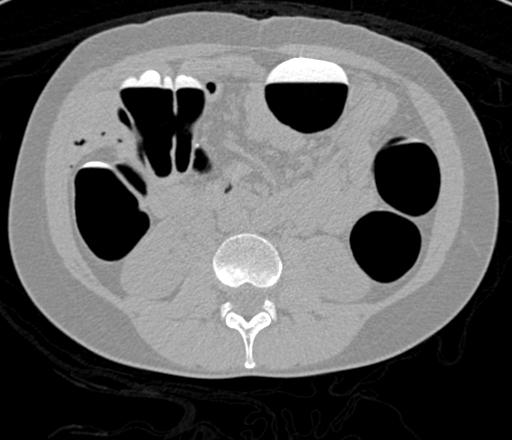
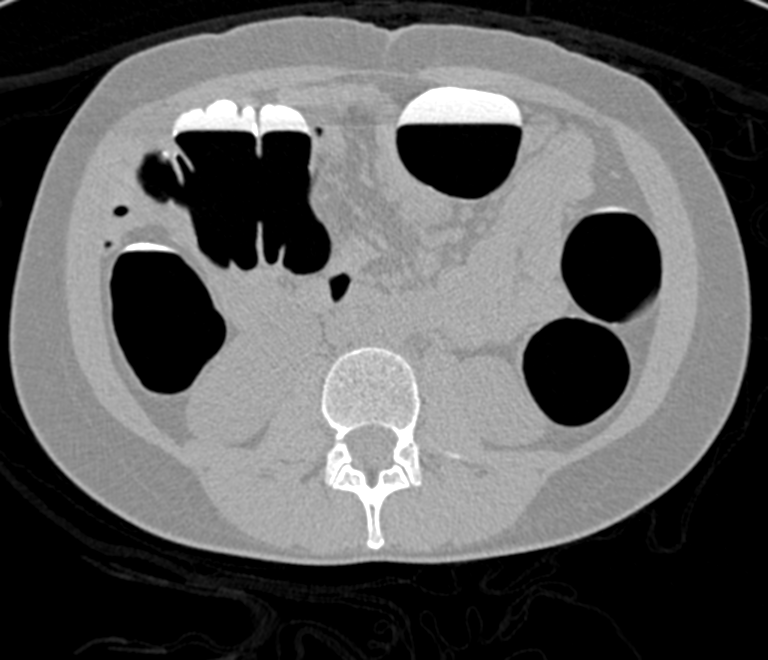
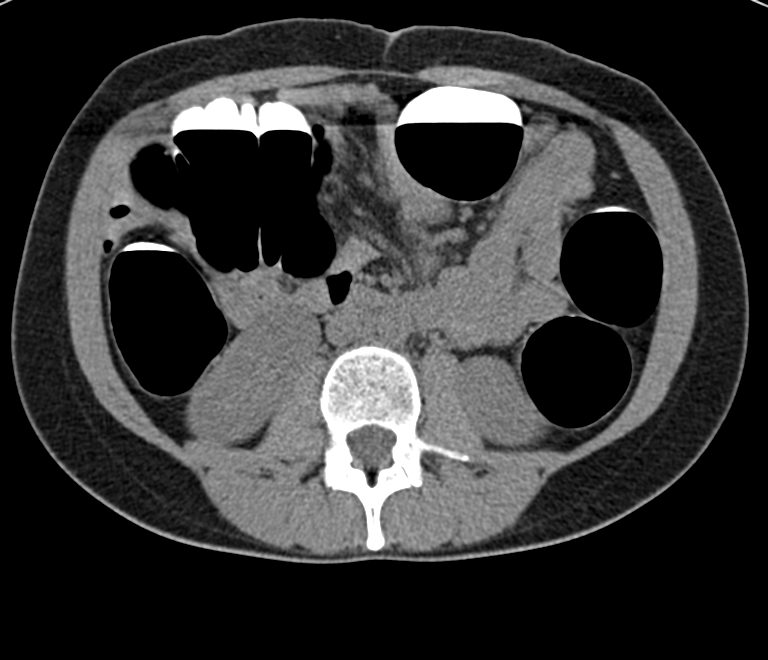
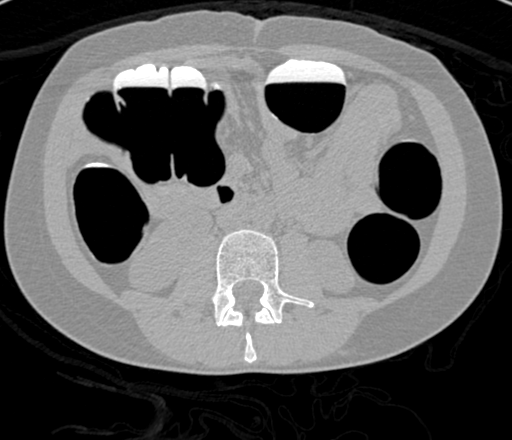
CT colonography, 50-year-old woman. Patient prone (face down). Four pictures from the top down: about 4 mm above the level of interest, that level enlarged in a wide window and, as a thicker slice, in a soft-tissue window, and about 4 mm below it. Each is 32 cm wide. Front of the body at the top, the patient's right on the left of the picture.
Height: about 6 cm above the iliac crests.
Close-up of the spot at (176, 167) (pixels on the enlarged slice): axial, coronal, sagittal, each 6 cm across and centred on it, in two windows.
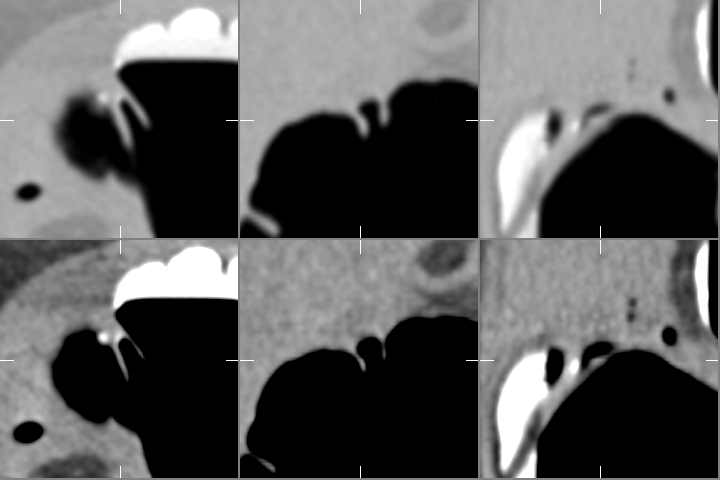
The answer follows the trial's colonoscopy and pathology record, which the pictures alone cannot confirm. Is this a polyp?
No polyp was recorded on CT colonography or optical colonoscopy, so a look-alike is likely.